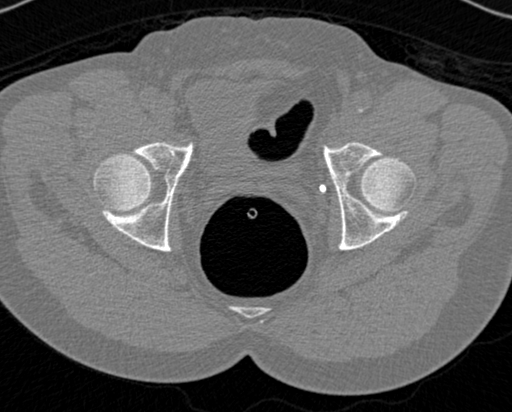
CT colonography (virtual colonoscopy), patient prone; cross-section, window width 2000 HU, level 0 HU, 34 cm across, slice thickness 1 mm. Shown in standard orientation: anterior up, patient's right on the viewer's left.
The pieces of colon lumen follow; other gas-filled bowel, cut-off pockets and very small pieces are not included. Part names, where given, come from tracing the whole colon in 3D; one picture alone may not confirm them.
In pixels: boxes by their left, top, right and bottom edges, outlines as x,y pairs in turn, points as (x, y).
The slice lies about 13 cm below the top of the iliac crests. 2 separate pieces of colon lumen.
Rectum, across the midline, at (l=200, t=197, r=307, b=296): 6.5 cm wide, no fluid. Sigmoid colon, near the midline, at outline (302,101,311,105,312,115,296,148,289,155,279,159,266,159,251,148,249,144,251,134,258,130,266,130,271,137,275,138,277,120): 1.9 cm wide, gas only.